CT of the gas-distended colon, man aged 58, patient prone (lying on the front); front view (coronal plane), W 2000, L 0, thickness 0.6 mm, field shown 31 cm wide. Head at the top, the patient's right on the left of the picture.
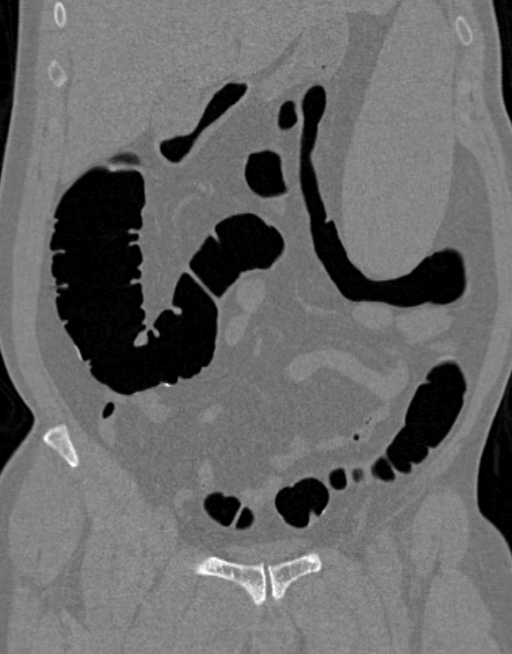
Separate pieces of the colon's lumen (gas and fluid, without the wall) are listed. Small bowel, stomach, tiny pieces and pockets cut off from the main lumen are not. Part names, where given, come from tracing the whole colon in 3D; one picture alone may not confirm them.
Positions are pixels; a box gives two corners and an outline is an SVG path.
The open lumen of the colon shows in 11 places.
1. Loop of colon, on the patient's right: outline M91 170L137 171L142 179L141 224L126 230L137 235L127 245L138 246L141 256L139 276L128 282L140 285L144 315V328L132 345L146 346L149 331L160 337L154 325L165 310L182 314L173 300L183 274L216 308L211 358L189 377L118 392L94 376L91 359L83 358L65 327L69 321L60 317L57 290L69 284H57L52 271L53 256L66 252L51 249L56 210Z; 4.5 cm wide; gas only.
2. Loop of colon, near the midline: outline M244 214L255 215L267 227L274 228L280 235L282 247L270 265L239 271L218 296L195 273L190 263L209 236L220 242L216 231L218 223L233 215Z; 3.2 cm wide; filled with gas.
3. Loop of colon, near the midline: x1=205 y1=494 x2=239 y2=524; 1.5 cm wide; gas only.
4. Loop of colon, near the midline: x1=237 y1=509 x2=252 y2=527; 0.7 cm wide; filled with gas.
5. Loop of colon, near the midline: x1=246 y1=152 x2=284 y2=195; 2.1 cm wide; filled with gas.
6. Loop of colon, on the patient's left: x1=276 y1=478 x2=327 y2=526; 2.0 cm wide; filled with gas.
7. Loop of colon, on the patient's left: x1=279 y1=101 x2=296 y2=128; 1.0 cm wide; gas only.
8. Loop of colon, on the patient's left: outline M314 86H321L324 105L308 159L324 210L323 221L333 223L348 262L368 281H394L410 274L434 253L454 251L460 258L463 288L452 301H424L413 306L376 299L354 301L331 278L315 249L311 214L301 182L303 103Z; 2.9 cm wide; gas-filled, no fluid.
9. Loop of colon, on the patient's left: x1=330 y1=470 x2=345 y2=488; 0.9 cm wide; no fluid.
10. Loop of colon, on the patient's left: x1=374 y1=458 x2=393 y2=478; 0.9 cm wide; no fluid.
11. Loop of colon, on the patient's left: outline M445 364L455 365L461 373L464 389L460 408L438 443L427 446L420 461H409L408 470H399L390 461L387 450L406 425L408 409L418 388L430 382L427 377L435 367Z; 2.8 cm wide; gas-filled, no fluid.